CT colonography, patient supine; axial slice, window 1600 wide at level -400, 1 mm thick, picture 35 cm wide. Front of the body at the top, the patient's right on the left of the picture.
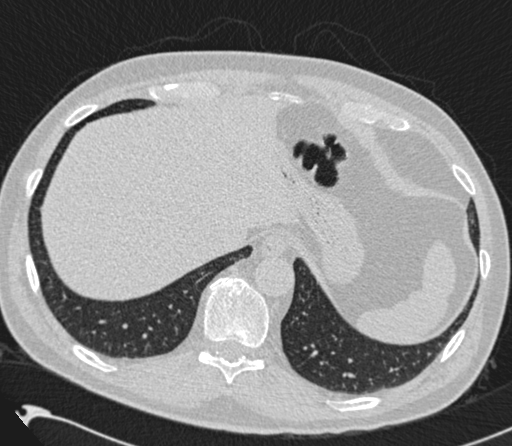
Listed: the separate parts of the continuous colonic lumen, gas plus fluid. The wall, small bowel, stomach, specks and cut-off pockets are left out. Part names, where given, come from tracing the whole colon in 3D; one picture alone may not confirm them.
Pixels: a box is [left, top, right, bottom], an outline [x, y, x, y, ...], a point [x, y].
Height: about 22 cm above the iliac crests. One piece of colon lumen.
1. Splenic flexure, on the patient's left: outline [333, 136, 334, 139, 332, 143, 334, 145, 338, 144, 343, 150, 343, 153, 332, 161, 333, 169, 336, 172, 334, 176, 335, 181, 333, 184, 324, 185, 316, 180, 319, 167, 318, 163, 315, 162, 311, 168, 307, 169, 303, 165, 304, 153, 300, 152, 296, 156, 294, 154, 295, 147, 300, 142, 304, 144, 304, 148, 313, 144, 320, 150, 324, 150, 325, 158, 330, 160, 335, 156, 332, 155, 330, 146, 326, 148, 327, 145, 325, 141, 327, 138]; 1.2 cm wide; no fluid.